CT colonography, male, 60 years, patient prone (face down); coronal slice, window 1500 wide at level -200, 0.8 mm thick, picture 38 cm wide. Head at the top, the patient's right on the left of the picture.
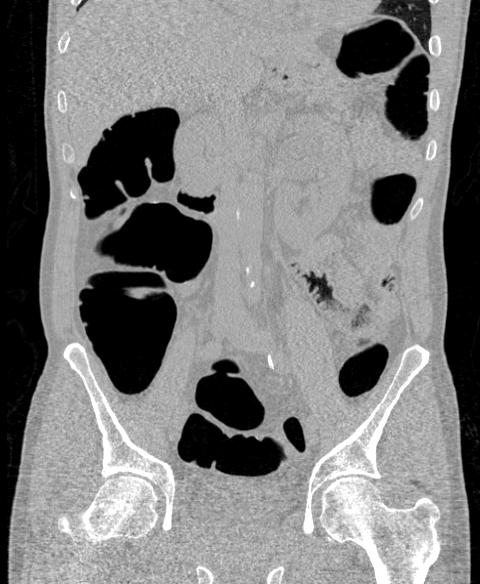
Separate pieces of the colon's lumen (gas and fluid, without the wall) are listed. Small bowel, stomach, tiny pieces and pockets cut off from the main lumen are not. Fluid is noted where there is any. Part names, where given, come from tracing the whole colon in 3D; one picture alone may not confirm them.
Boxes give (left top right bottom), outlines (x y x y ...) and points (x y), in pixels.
Colon lumen: 10 pieces.
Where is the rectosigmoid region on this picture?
Near the midline, outline (226 360 238 369 237 372 228 371 225 374 242 379 263 408 262 419 255 427 240 429 230 426 201 408 196 401 199 381 217 372 213 368 214 364), 3.5 cm wide.
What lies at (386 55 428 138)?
Descending colon near the left colic (splenic) flexure, 3.1 cm wide.
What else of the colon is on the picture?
Right colic (hepatic) flexure running into the ascending colon, on the patient's right, outline (159 108 172 109 178 117 171 147 171 178 159 181 153 177 153 164 146 156 143 164 150 180 145 192 130 196 116 178 113 182 125 200 88 217 84 200 90 197 83 194 78 175 99 141 105 140 103 132 111 131 125 116 134 118 137 113), 3.6 cm wide.
Cecum-ascending junction, on the patient's right, (80 272 176 393), 5.8 cm wide.
Transverse colon, on the patient's right, outline (159 203 205 222 211 231 207 259 195 276 181 282 171 280 166 270 155 264 116 261 101 249 104 239 119 231 137 207), 4.8 cm wide.
Sigmoid colon, near the midline, outline (193 414 202 416 228 439 240 434 245 439 253 436 261 442 267 437 278 446 282 455 276 468 264 474 246 475 218 469 215 459 209 467 199 465 196 459 183 459 178 445 184 426), 3.1 cm wide.
Sigmoid colon, on the patient's left, outline (292 417 298 421 301 428 304 443 304 449 302 451 296 448 288 439 284 429 284 423 289 418), 1.2 cm wide.
Left colic (splenic) flexure, on the patient's left, (337 19 413 77), 3.7 cm wide.
Sigmoid-descending junction, on the patient's left, outline (378 344 385 347 387 358 376 382 369 389 354 396 349 396 341 387 339 381 340 371 349 359), 2.8 cm wide.
Descending colon, on the patient's left, (372 174 415 223), 2.9 cm wide.